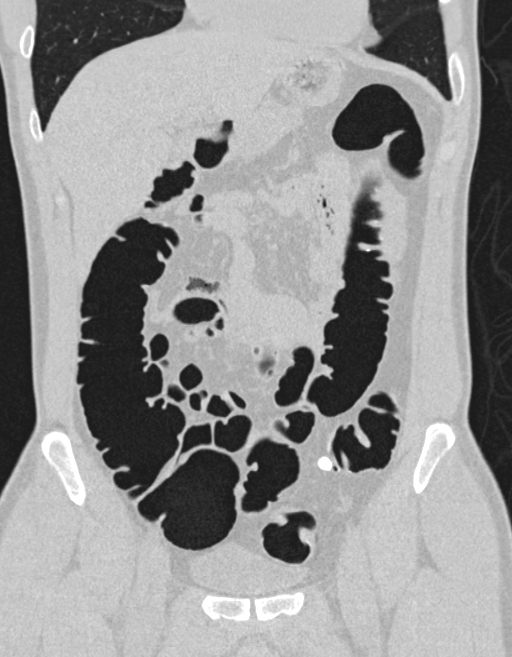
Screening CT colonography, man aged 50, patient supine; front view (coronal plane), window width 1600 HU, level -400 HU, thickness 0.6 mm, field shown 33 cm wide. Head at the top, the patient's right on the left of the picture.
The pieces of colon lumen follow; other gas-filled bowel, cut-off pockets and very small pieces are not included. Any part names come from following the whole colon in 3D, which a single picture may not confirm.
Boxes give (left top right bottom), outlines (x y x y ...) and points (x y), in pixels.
Colon lumen: 7 pieces.
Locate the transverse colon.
On the patient's left, outline (365 196 375 204 377 216 373 214 361 223 375 230 378 241 357 241 356 246 360 251 377 251 374 259 387 264 387 275 379 278 391 286 391 293 388 298 375 299 387 306 381 310 387 316 385 341 372 379 353 404 335 415 325 415 308 399 308 393 316 378 333 379 334 368 321 360 325 350 334 347 324 344 324 331 328 322 339 316 333 307 338 292 346 286 343 269 355 210), 3.4 cm wide, no fluid.
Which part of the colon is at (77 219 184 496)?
Ascending colon near the cecum, 4.1 cm wide, no fluid.
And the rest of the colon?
Cecum, on the patient's right, (139 450 238 549), 4.5 cm wide, gas-filled, no fluid.
Sigmoid colon, near the midline, (242 440 298 510), 2.5 cm wide, filled with gas.
Sigmoid colon, near the midline, outline (299 512 307 513 313 520 312 525 299 525 296 531 298 539 304 546 308 546 307 555 301 561 290 562 271 555 264 546 264 528 270 523 275 523 279 527 284 526 289 521 288 515), 2.0 cm wide, filled with gas.
Descending colon running into the left colic (splenic) flexure, on the patient's left, outline (370 85 391 87 412 111 423 149 415 169 417 174 405 175 390 161 391 142 402 135 404 129 386 133 372 148 345 149 336 143 333 129 339 115 361 89), 3.2 cm wide, filled with gas.
Sigmoid-descending junction, on the patient's left, outline (381 393 392 403 394 410 388 412 398 422 397 430 390 430 395 439 390 448 389 459 382 467 370 466 353 471 350 469 349 458 341 449 341 466 333 450 337 431 340 427 346 430 351 425 352 434 357 441 369 448 371 441 360 425 359 416 365 408 380 415 389 411 369 402 372 396), 1.7 cm wide, gas-filled, no fluid.